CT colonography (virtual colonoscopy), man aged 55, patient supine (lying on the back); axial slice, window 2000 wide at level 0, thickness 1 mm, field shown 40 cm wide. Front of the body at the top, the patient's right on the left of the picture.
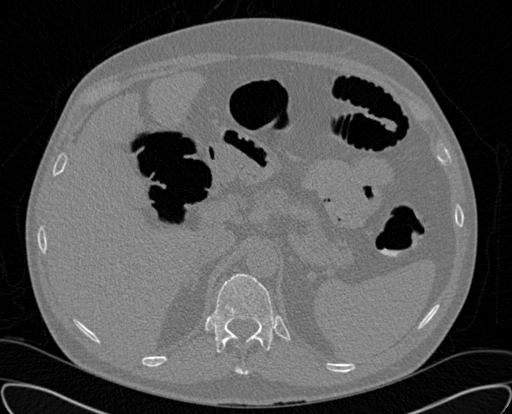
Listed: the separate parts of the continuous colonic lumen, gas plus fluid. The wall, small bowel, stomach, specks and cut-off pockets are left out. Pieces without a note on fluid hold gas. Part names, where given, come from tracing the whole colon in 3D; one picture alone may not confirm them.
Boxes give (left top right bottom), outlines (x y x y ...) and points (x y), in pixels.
Level: about 15 cm above the iliac crests. Colon lumen: 3 pieces.
Transverse colon near the hepatic flexure, on the patient's right, at outline (164 132 179 133 182 138 188 138 195 151 182 157 203 162 211 175 210 185 203 188 206 196 185 202 179 222 161 218 152 205 156 202 149 195 151 186 165 190 167 185 152 179 156 173 153 170 148 176 142 173 138 155 145 146 135 150 132 147 142 135): 3.1 cm wide. Transverse colon, near the midline, at (230 80 287 129): 3.4 cm wide. Descending colon, on the patient's left, at outline (403 206 412 211 423 228 423 232 420 233 413 229 410 233 410 244 407 247 387 248 384 246 378 248 376 240 384 231 387 222 394 216 394 214 391 213 392 211): 2.1 cm wide, gas, with bright residue at its wall.